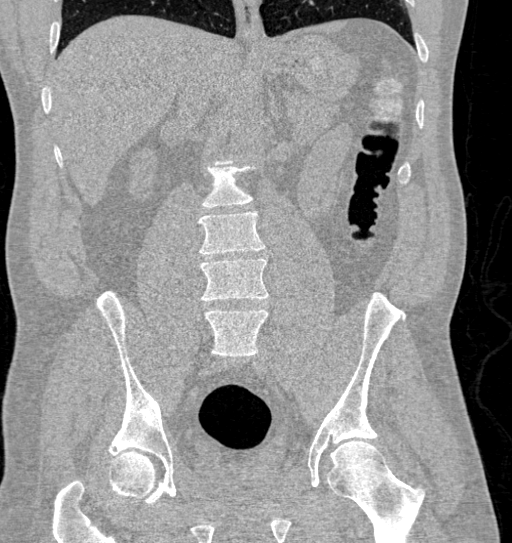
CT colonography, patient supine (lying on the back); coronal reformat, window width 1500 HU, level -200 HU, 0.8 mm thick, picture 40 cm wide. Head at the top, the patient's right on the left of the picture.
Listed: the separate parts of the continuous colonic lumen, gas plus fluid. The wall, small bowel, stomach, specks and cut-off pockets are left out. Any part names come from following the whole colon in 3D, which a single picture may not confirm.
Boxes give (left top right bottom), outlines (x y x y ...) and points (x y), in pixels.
The open lumen of the colon shows in 4 places.
1. Upper rectum or lowest sigmoid colon, near the midline: (199 385 270 448); 4.6 cm wide; no fluid.
2. Descending colon near the left colic (splenic) flexure, on the patient's left: outline (377 97 401 99 400 115 387 117 398 120 401 128 395 135 389 136 396 140 397 148 389 170 384 173 388 181 384 188 378 183 372 189 377 194 371 199 376 206 372 209 376 217 374 224 368 227 375 235 358 238 350 221 346 220 349 219 350 201 359 176 356 171 358 154 365 149 362 141 366 136 387 135 369 128 372 120 384 118 373 110); 2.4 cm wide; fluid fills about 15%, near 150 HU, fluid at (373 97 402 116).
3. Descending colon, on the patient's left: (358 242 376 249); 0.6 cm wide; about 80% fluid, fluid at (358 242 376 248).
4. Descending colon running into the left colic (splenic) flexure, on the patient's left: (375 77 401 94); 1.1 cm wide; fluid-filled, almost no gas, near 160 HU.